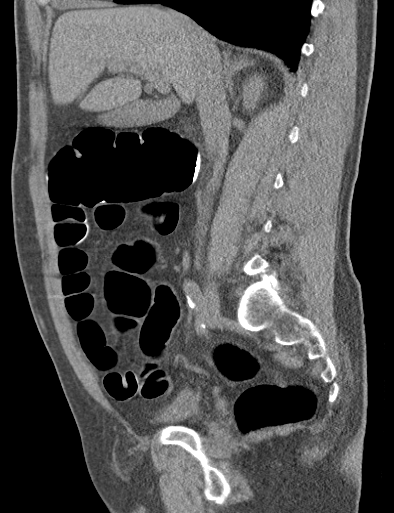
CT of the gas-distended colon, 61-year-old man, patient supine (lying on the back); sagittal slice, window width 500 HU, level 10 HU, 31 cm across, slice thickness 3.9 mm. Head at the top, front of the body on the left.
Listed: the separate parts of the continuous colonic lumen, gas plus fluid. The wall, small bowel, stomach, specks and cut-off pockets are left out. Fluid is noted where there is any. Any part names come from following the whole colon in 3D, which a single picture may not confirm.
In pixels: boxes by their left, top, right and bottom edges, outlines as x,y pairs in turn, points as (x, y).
The plane lies 4 cm right of the midline. The open lumen of the colon shows in 5 places.
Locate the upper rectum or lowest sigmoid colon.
(l=218, t=348, r=256, b=378), 2.0 cm wide.
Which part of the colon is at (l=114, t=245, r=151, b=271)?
Cecum near the ascending colon, 1.8 cm wide.
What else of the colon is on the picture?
Transverse colon near the hepatic flexure, (l=49, t=128, r=195, b=206), 4.4 cm wide, gas, with bright residue at its wall.
Cecum, (l=105, t=272, r=148, b=315), 2.9 cm wide.
Rectum, (l=236, t=386, r=313, b=429), 3.0 cm wide.